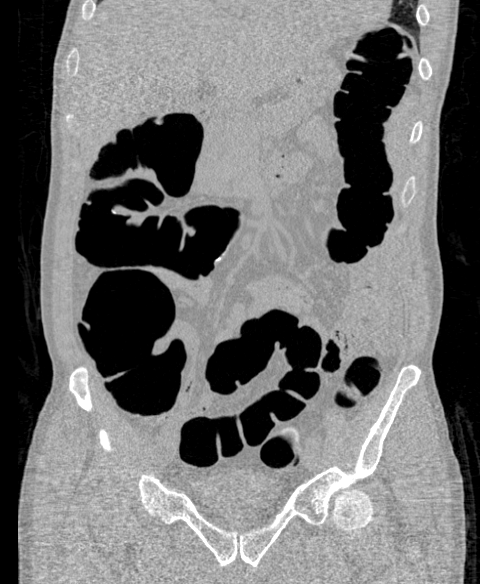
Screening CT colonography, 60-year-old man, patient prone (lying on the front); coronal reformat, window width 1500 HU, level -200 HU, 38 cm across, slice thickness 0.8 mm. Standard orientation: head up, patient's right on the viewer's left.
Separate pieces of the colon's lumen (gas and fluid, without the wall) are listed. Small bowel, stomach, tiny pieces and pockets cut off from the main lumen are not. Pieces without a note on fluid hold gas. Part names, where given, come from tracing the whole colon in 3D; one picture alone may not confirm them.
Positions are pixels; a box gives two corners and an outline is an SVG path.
Colon lumen: 9 pieces.
1. Transverse colon, on the patient's right: outline M132 179L152 183L162 194L161 201L153 204L143 198V210L116 203L110 212L128 217L125 224L136 227L147 217L156 216L157 230L166 216L175 217L181 228L179 252L185 246L186 236L191 238L196 233L185 217L190 210L215 206L238 212L235 230L206 275L200 273L191 279L151 263L98 265L76 249L82 206L92 203L90 195L111 191Z; 4.0 cm wide.
2. Cecum, on the patient's right: x1=78 y1=269 x2=185 y2=414; 6.3 cm wide.
3. Right colic (hepatic) flexure, on the patient's right: outline M172 114L192 115L202 129L186 193L168 194L155 170L142 165L137 158L134 168L129 166L121 173L100 178L90 175L101 150L109 143L115 144L114 137L120 131L125 129L132 134L134 128L149 119L159 126L165 116Z; 4.1 cm wide.
4. Sigmoid colon, on the patient's right: x1=180 y1=417 x2=242 y2=466; 2.8 cm wide.
5. Sigmoid colon, near the midline: outline M274 309L296 318L298 329L309 327L318 335L316 365L303 370L316 373L319 384L307 399L285 388L286 393L304 404L303 408L284 420L270 411L273 426L259 444L250 445L240 415L264 395L280 389V381L293 370L286 356L287 347H280L281 343L275 340L265 366L244 383L236 379V387L228 393L211 388L206 370L220 343L240 338L245 322L258 320Z; 3.3 cm wide.
6. Sigmoid colon, on the patient's left: x1=261 y1=437 x2=293 y2=467; 2.2 cm wide.
7. Transverse colon near the splenic flexure, on the patient's left: outline M388 28L411 45L401 38L395 58H410L411 71L397 104L384 107L390 113L381 123L391 171L381 194L391 199L393 214L379 243L367 244L355 261H336L328 239L332 230L347 231L337 204L351 184L345 179L334 98L349 92L341 88L347 74L363 73L346 65L368 61L353 51L358 42Z; 3.8 cm wide.
8. Sigmoid colon, on the patient's left: x1=336 y1=393 x2=353 y2=406; 0.7 cm wide.
9. Sigmoid colon near the descending colon, on the patient's left: outline M365 357L374 359L375 364L373 363L370 365L379 373L376 384L367 393H363L351 380L347 381L345 378L347 371L353 362L356 359Z; 1.9 cm wide.